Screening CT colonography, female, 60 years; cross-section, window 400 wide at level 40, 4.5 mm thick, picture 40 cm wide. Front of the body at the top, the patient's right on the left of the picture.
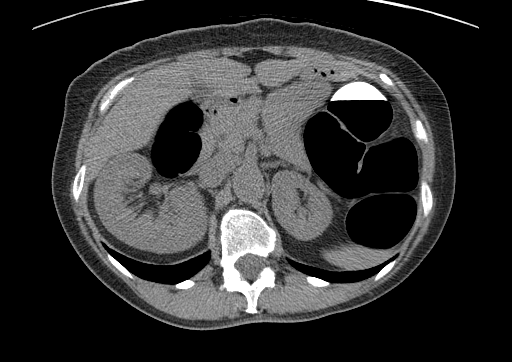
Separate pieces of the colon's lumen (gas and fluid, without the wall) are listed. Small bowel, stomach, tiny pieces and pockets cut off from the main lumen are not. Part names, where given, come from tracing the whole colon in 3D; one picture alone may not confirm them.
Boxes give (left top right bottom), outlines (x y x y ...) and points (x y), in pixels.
Patient prone (lying on the front): fluid settles along the anterior wall.
Height: about 13 cm above the iliac crests. 4 separate pieces of colon lumen.
| Part | Side | Place | Width | Content |
| --- | --- | --- | --- | --- |
| transverse colon running into the right colic (hepatic) flexure | on the patient's right | (154 106 200 174) | 3.2 cm | filled with gas |
| transverse colon near the splenic flexure | on the patient's left | outline (321 113 363 145 355 162 356 177 372 148 404 140 415 153 415 184 405 190 369 190 352 196 336 191 315 170 305 144 307 124) | 3.7 cm | gas-filled, no fluid |
| transverse colon | on the patient's left | (328 82 391 139) | 3.5 cm | about 35% fluid, contrast-tagged, about 920 HU, up to 16 mm deep, fluid at (332 82 385 102) |
| descending colon | on the patient's left | (347 196 415 245) | 3.9 cm | filled with gas |